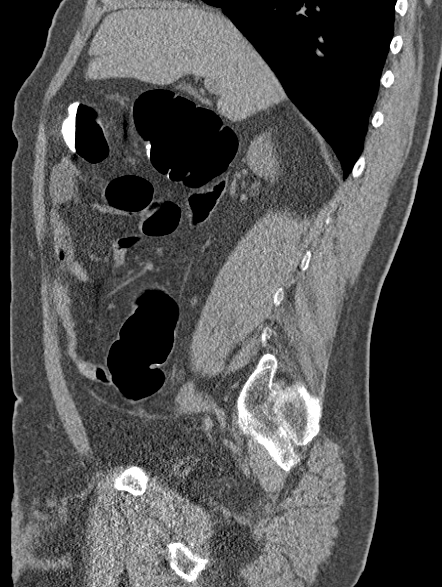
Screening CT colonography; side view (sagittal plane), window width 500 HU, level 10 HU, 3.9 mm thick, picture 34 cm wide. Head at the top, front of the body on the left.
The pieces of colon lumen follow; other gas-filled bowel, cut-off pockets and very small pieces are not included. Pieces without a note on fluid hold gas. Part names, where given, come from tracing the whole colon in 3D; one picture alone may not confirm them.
Boxes give (left top right bottom), outlines (x y x y ...) and points (x y), in pixels.
Patient prone: fluid settles along the anterior wall.
The plane lies 5 cm right of the midline. Colon lumen: 3 pieces.
Transverse colon at outline (73 103 78 103 79 106 90 110 92 112 85 111 82 114 96 124 101 131 107 153 98 161 90 161 77 151 73 151 65 140 63 123 69 117 68 109): 2.7 cm wide, about 30% fluid, tagged bright, near 870 HU, up to 13 mm deep, fluid at (63 103 79 151). Sigmoid colon at outline (152 293 170 299 175 306 172 340 164 360 147 365 149 370 161 373 161 384 134 399 116 384 108 360 112 346 121 340 122 328 140 307 141 299): 3.9 cm wide. Ascending colon near the hepatic flexure at outline (156 90 173 93 173 100 178 96 193 103 194 110 211 112 220 121 217 134 226 128 233 133 236 149 221 171 193 185 186 182 192 175 190 169 173 179 171 167 162 172 153 164 152 141 140 132 134 111 143 94): 4.8 cm wide, gas, with bright residue at its wall.